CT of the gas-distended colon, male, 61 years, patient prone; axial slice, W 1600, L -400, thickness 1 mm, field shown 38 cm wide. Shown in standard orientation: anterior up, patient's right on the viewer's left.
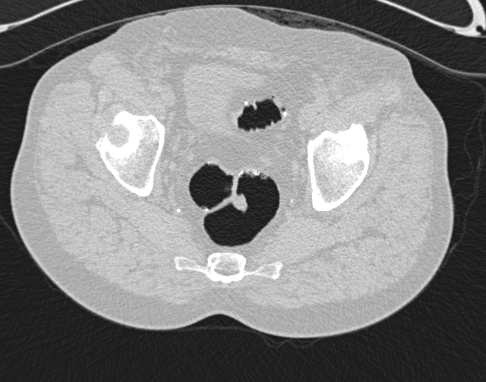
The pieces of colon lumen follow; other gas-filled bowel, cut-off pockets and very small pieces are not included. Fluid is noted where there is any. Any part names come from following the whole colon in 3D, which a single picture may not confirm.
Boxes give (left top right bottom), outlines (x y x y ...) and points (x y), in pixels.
Height: about 12 cm below the top of the iliac crests. The open lumen of the colon shows in 3 places.
Upper rectum or lowest sigmoid colon at (189 164 232 208): 2.7 cm wide. Rectum, near the midline, at outline (244 174 246 177 259 176 273 181 278 193 277 208 250 240 233 245 217 243 205 228 205 217 229 204 242 213 247 210 245 195 237 192 239 179): 2.9 cm wide. Sigmoid colon, near the midline, at outline (265 100 270 101 276 106 280 118 276 121 271 119 269 124 266 123 264 127 256 126 254 128 250 127 248 129 242 126 240 127 238 118 243 114 244 109 246 107 252 106 255 111 258 107 256 103 260 103): 1.5 cm wide.
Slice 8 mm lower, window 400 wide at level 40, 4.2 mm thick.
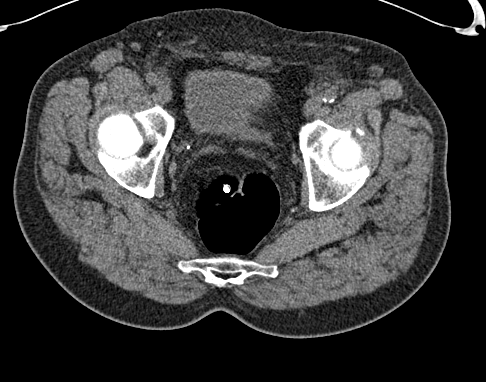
Colon lumen: 2 pieces.
Rectum, near the midline, at outline (252 175 266 177 276 190 278 210 272 225 244 252 212 249 204 240 200 221 238 195 246 197 250 190 245 191 243 187): 3.8 cm wide. Rectum, near the midline, at (202 183 229 207): 0.9 cm wide.
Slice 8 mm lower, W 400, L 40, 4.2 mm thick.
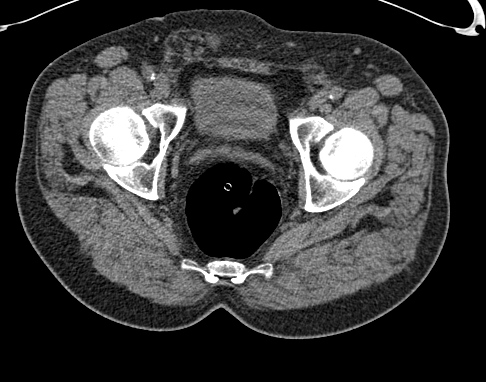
One piece of colon lumen.
Rectum, near the midline, at (187 165 279 257): 3.5 cm wide.